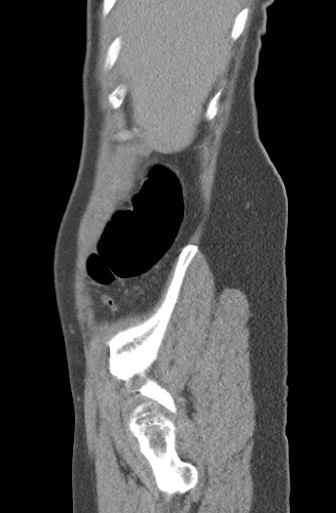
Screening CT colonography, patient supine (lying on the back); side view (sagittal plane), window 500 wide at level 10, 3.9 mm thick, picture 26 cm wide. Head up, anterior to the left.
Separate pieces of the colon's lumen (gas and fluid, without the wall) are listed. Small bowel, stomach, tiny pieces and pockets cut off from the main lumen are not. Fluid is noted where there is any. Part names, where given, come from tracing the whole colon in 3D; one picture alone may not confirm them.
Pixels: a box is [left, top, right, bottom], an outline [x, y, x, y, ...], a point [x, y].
The plane lies 9 cm right of the midline. Colon lumen: 2 pieces.
1. Stretch from the ascending colon to the cecum: outline [93, 257, 96, 257, 112, 275, 110, 281, 101, 282, 94, 278, 89, 268, 90, 262]; 1.2 cm wide.
2. Ascending colon near the hepatic flexure: outline [156, 172, 167, 173, 177, 184, 181, 213, 175, 232, 164, 251, 144, 270, 117, 274, 103, 258, 100, 244, 120, 214, 135, 211, 136, 199]; 4.4 cm wide.